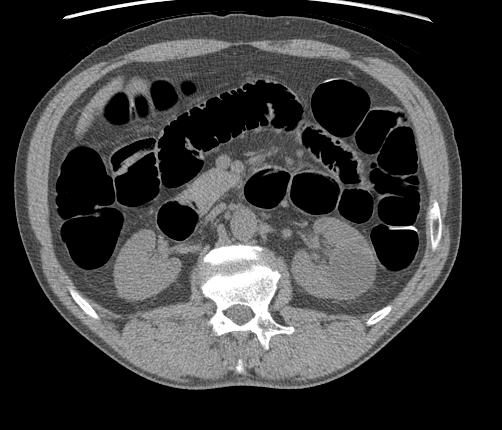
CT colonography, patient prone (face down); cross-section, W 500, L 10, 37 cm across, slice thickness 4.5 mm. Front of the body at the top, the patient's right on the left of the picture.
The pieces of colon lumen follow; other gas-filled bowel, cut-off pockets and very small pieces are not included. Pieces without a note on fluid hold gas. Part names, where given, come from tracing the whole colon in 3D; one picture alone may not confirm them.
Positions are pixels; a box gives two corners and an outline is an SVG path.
The slice lies about 10 cm above the top of the iliac crests. 6 separate pieces of colon lumen.
Transverse colon running into the right colic (hepatic) flexure, on the patient's right, at x1=57 y1=150 x2=113 y2=217: 3.2 cm wide. Ascending colon near the right colic (hepatic) flexure, on the patient's right, at outline M110 210H115L121 217L112 250L102 264L90 268L84 267L72 257L68 236L62 232L63 226L73 219H91L96 223L101 220L108 225L109 222L105 216Z: 3.2 cm wide. Transverse colon, on the patient's right, at x1=108 y1=96 x2=127 y2=121: 1.3 cm wide. Transverse colon, on the patient's right, at x1=154 y1=84 x2=172 y2=105: 1.3 cm wide. Transverse colon, on the patient's left, at x1=312 y1=81 x2=368 y2=135: 3.5 cm wide. Descending colon, on the patient's left, at x1=371 y1=226 x2=416 y2=266: 2.3 cm wide, gas-filled; some tagged residue lies along the wall.
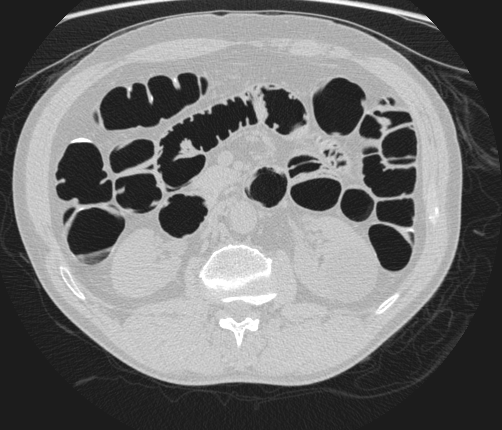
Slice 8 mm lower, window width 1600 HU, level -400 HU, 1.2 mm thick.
5 separate pieces of colon lumen.
Transverse colon running into the right colic (hepatic) flexure, on the patient's right, at x1=56 y1=143 x2=111 y2=203: 3.0 cm wide, gas-filled; some tagged residue lies along the wall. Ascending colon near the right colic (hepatic) flexure, on the patient's right, at x1=68 y1=208 x2=123 y2=253: 3.1 cm wide. Transverse colon, on the patient's right, at outline M186 73L196 78L198 97L193 102L185 104L169 117L161 116L153 125L137 124L112 129L105 126L100 108L103 99L113 89L124 88L126 97L130 99L133 85L141 84L148 103L152 105L154 97L148 84L151 78L164 76L179 90L181 84L178 76Z: 2.5 cm wide. Transverse colon, on the patient's left, at x1=313 y1=78 x2=364 y2=134: 3.4 cm wide. Descending colon, on the patient's left, at x1=369 y1=225 x2=410 y2=270: 2.4 cm wide.
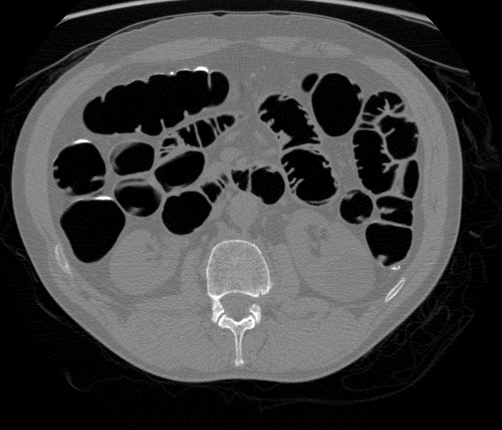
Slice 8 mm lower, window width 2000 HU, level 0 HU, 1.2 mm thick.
Colon lumen: 6 pieces.
Transverse colon running into the right colic (hepatic) flexure, on the patient's right, at x1=54 y1=144 x2=104 y2=194: 2.8 cm wide, gas-filled; some tagged residue lies along the wall. Ascending colon near the right colic (hepatic) flexure, on the patient's right, at x1=61 y1=201 x2=124 y2=261: 3.9 cm wide, gas, with bright residue at its wall. Transverse colon, on the patient's right, at outline M200 66L225 77V97L194 113L184 109L183 118L172 126H166L160 118L161 130L157 134L142 131L139 123L133 131L101 133L91 130L84 121L86 106L97 97L102 103L117 86L125 87L135 81L147 84L152 76H175L183 68Z: 3.2 cm wide, under 5% fluid, tagged bright, near 580 HU, up to 6 mm deep, fluid at x1=186 y1=66 x2=214 y2=73. Transverse colon, on the patient's left, at x1=302 y1=74 x2=316 y2=90: 0.8 cm wide. Transverse colon, on the patient's left, at x1=312 y1=74 x2=360 y2=135: 3.4 cm wide. Descending colon, on the patient's left, at x1=366 y1=223 x2=411 y2=264: 2.3 cm wide.